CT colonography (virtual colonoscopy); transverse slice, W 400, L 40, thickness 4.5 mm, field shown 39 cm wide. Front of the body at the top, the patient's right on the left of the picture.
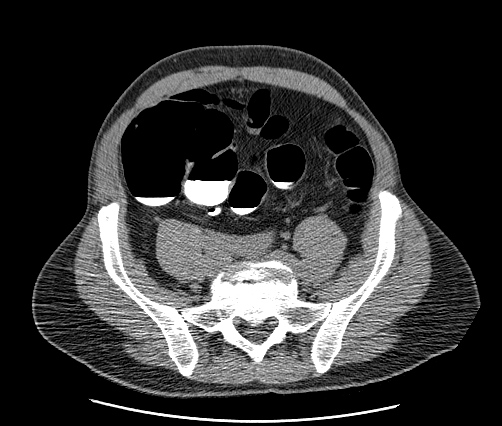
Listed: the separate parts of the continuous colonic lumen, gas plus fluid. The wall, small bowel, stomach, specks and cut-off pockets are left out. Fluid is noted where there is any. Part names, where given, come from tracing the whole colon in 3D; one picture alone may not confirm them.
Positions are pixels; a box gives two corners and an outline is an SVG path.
The fluid lies against the posterior wall of the bowel, so the patient is supine (face up).
Height: about 4 cm below the iliac crests. Colon lumen: 6 pieces.
1. Stretch from the ascending colon to the cecum, on the patient's right: x1=123 y1=102 x2=236 y2=205; 4.6 cm wide; fluid fills about 15%, tagged bright, near 960 HU, up to 22 mm deep, fluid at x1=189 y1=178 x2=228 y2=205 and x1=135 y1=195 x2=175 y2=204.
2. Sigmoid colon, near the midline: x1=229 y1=172 x2=265 y2=213; 2.2 cm wide; about 15% fluid, contrast-tagged, about 900 HU, up to 6 mm deep, fluid at x1=230 y1=206 x2=253 y2=213.
3. Sigmoid colon, on the patient's left: x1=268 y1=145 x2=303 y2=180; 2.6 cm wide; gas-filled; some tagged residue lies along the wall.
4. Sigmoid colon, on the patient's left: x1=328 y1=128 x2=355 y2=150; 1.5 cm wide.
5. Sigmoid-descending junction, on the patient's left: x1=337 y1=148 x2=372 y2=185; 2.0 cm wide.
6. Sigmoid-descending junction, on the patient's left: x1=351 y1=191 x2=364 y2=198; 0.6 cm wide.